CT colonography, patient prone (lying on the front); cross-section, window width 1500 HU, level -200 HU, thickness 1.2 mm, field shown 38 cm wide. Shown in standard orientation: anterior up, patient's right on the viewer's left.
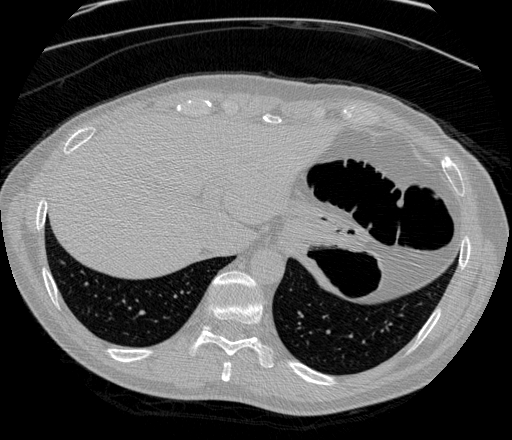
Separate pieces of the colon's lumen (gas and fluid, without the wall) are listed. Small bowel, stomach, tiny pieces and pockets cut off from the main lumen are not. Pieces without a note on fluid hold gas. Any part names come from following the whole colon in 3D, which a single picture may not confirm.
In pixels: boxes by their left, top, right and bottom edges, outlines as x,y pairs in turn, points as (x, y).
Height: about 21 cm above the top of the iliac crests. One piece of colon lumen.
1. Left colic (splenic) flexure running into the transverse colon, on the patient's left: outline (349,159,362,162,363,168,369,165,380,173,381,179,391,181,394,186,389,192,400,191,395,201,398,208,404,206,405,193,411,186,429,189,435,200,442,201,451,219,450,240,434,249,402,245,398,243,398,221,394,242,386,244,369,232,373,227,371,221,364,227,353,217,356,204,347,211,328,200,320,200,314,194,314,185,309,186,307,180,311,168,335,161,342,161,346,168); 3.7 cm wide.